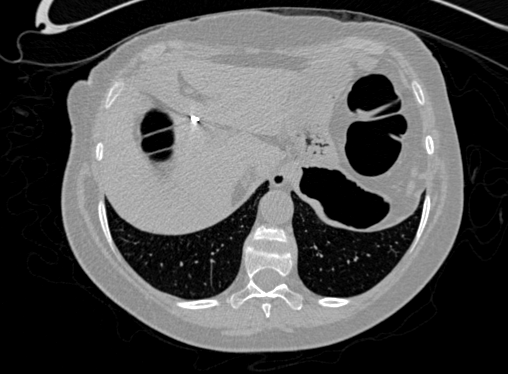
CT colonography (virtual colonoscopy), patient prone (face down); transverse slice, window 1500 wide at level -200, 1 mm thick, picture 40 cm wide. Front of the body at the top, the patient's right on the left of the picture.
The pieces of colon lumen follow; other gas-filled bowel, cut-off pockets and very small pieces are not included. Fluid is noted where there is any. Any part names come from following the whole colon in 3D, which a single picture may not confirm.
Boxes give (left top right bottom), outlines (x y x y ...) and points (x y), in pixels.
Height: about 16 cm above the top of the iliac crests. Colon lumen: 6 pieces.
Transverse colon running into the hepatic flexure, on the patient's right, at (141 111 171 133): 1.4 cm wide. Hepatic flexure, on the patient's right, at (142 130 172 151): 1.2 cm wide. Hepatic flexure, on the patient's right, at (152 150 170 159): 0.6 cm wide. Descending colon running into the left colic (splenic) flexure, on the patient's left, at (345 115 406 175): 3.7 cm wide. Left colic (splenic) flexure, on the patient's left, at (348 74 396 110): 2.5 cm wide. Left colic (splenic) flexure, on the patient's left, at (377 102 400 115): 0.5 cm wide.